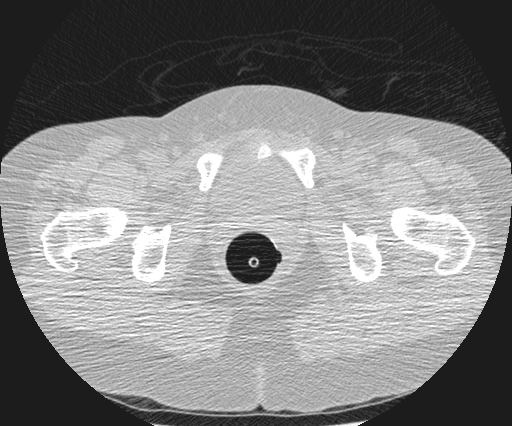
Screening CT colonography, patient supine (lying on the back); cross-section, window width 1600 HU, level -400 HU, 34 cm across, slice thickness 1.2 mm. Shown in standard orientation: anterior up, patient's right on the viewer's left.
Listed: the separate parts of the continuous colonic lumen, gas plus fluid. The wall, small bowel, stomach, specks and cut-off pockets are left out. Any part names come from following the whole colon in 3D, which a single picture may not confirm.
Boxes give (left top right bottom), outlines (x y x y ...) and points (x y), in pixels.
Height: about 16 cm below the top of the iliac crests. Colon lumen: one piece.
1. Rectum, near the midline: (226 234 280 282); 2.9 cm wide; gas-filled; some tagged residue lies along the wall.